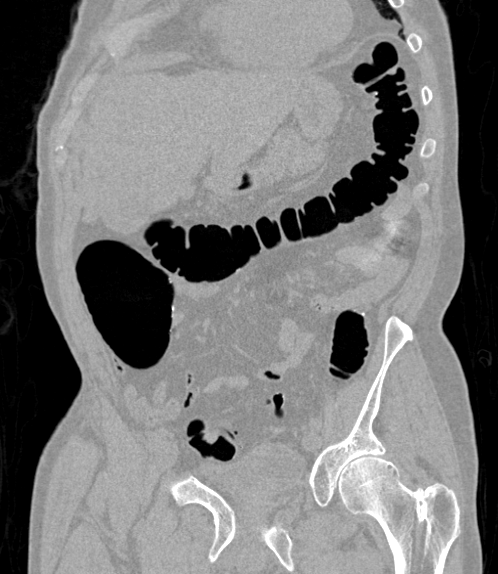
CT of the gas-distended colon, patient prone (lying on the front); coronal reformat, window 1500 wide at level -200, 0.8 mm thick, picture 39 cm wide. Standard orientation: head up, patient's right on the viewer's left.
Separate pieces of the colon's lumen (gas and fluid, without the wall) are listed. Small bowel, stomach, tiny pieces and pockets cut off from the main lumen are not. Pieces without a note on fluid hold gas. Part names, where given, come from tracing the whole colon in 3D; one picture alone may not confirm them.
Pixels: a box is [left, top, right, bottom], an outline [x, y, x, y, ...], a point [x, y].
10 separate pieces of colon lumen.
Cecum, on the patient's right, at [76, 240, 172, 367]: 6.4 cm wide. Transverse colon, on the patient's right, at [145, 221, 259, 281]: 3.9 cm wide. Sigmoid colon, near the midline, at outline [194, 421, 199, 421, 202, 424, 202, 428, 198, 432, 201, 435, 200, 439, 202, 441, 212, 445, 220, 436, 233, 447, 234, 451, 231, 457, 228, 459, 220, 459, 212, 454, 203, 455, 196, 447, 193, 446, 189, 442, 195, 435, 188, 435, 188, 428, 189, 425]: 1.4 cm wide. Transverse colon, near the midline, at [256, 217, 279, 247]: 1.5 cm wide. Sigmoid colon, on the patient's left, at [274, 394, 282, 412]: 0.6 cm wide. Transverse colon, near the midline, at [281, 209, 300, 239]: 1.2 cm wide. Transverse colon near the left colic (splenic) flexure, on the patient's left, at outline [398, 69, 403, 79, 394, 83, 405, 88, 396, 95, 406, 93, 410, 100, 400, 110, 412, 109, 417, 117, 409, 134, 414, 141, 403, 144, 411, 149, 397, 160, 406, 176, 388, 177, 396, 188, 381, 204, 371, 201, 361, 215, 304, 236, 299, 210, 305, 215, 305, 204, 319, 196, 334, 215, 329, 195, 336, 196, 334, 185, 351, 181, 359, 163, 374, 165, 373, 153, 385, 155, 373, 126, 383, 112, 376, 106, 379, 92, 366, 89]: 2.9 cm wide. Sigmoid-descending junction, on the patient's left, at [330, 368, 347, 378]: 0.5 cm wide. Sigmoid-descending junction, on the patient's left, at [331, 311, 367, 372]: 2.5 cm wide. Left colic (splenic) flexure, on the patient's left, at outline [383, 42, 390, 44, 394, 48, 396, 53, 396, 62, 382, 73, 363, 83, 355, 81, 354, 73, 356, 69, 363, 63, 372, 65, 374, 63, 373, 52, 376, 46]: 1.8 cm wide.